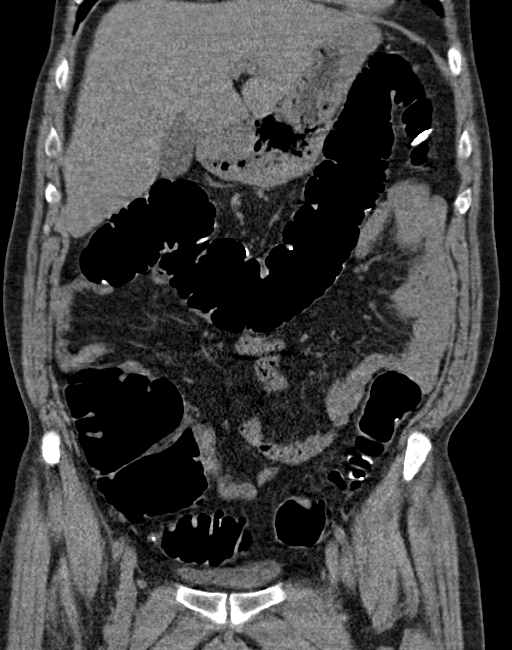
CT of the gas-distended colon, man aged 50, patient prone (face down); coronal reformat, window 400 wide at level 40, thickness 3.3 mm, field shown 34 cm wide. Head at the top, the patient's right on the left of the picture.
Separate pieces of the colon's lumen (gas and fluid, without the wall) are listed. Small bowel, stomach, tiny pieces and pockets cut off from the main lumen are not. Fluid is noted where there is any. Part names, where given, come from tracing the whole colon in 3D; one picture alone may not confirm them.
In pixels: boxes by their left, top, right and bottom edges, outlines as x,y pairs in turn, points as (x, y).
8 separate pieces of colon lumen.
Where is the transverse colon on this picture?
Across the midline, outline (387,56,404,64,417,94,398,101,396,85,387,91,391,142,387,155,377,158,385,163,378,181,382,189,361,209,355,242,340,269,299,311,267,329,246,322,237,331,218,326,212,316,219,306,203,310,190,304,195,293,183,297,171,282,176,273,162,265,180,248,178,240,170,244,164,238,156,259,120,285,86,274,82,260,95,234,104,227,115,230,112,217,136,200,149,207,153,186,167,181,192,183,213,209,210,231,192,244,205,246,191,264,209,255,214,242,229,239,243,248,243,264,256,262,257,280,263,281,271,272,266,261,272,251,279,245,295,248,285,241,286,227,303,207,320,207,306,195,311,177,322,180,316,169,324,162,340,164,324,147,340,129,335,125,353,85,359,75,368,77,364,69,373,71,371,63), 3.8 cm wide, gas, with bright residue at its wall.
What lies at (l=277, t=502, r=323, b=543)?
Sigmoid colon, 2.1 cm wide.
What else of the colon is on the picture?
Cecum near the ascending colon, on the patient's right, outline (106,371,115,371,112,377,119,384,137,375,144,381,141,391,145,395,153,393,158,381,168,381,179,396,181,413,173,427,144,450,102,473,89,461,81,439,101,441,105,430,80,429,77,424,94,420,98,412,89,408,74,416,67,389,84,385,86,373), 3.8 cm wide.
Cecum, on the patient's right, outline (187,430,197,450,190,459,199,463,205,482,190,502,162,512,129,515,101,489,99,480,113,481,139,460,169,450), 3.7 cm wide.
Sigmoid colon, on the patient's right, outline (217,511,221,513,216,519,219,531,224,519,231,519,237,526,240,519,243,521,229,553,217,562,210,562,208,555,199,562,168,553,165,538,177,530,181,519,189,518,190,528,196,530,199,516,207,516,206,535,211,538), 2.0 cm wide.
Sigmoid colon, on the patient's left, (l=357, t=439, r=381, b=455), 0.8 cm wide.
Sigmoid colon, on the patient's left, outline (387,373,403,375,418,390,419,398,414,405,403,410,384,407,392,411,395,416,390,420,391,430,388,439,381,439,363,429,361,422,367,415,366,409,369,402,374,400,372,390,375,381), 2.2 cm wide.
Descending colon running into the left colic (splenic) flexure, on the patient's left, (l=404, t=101, r=428, b=134), 1.2 cm wide, gas, with bright residue at its wall.